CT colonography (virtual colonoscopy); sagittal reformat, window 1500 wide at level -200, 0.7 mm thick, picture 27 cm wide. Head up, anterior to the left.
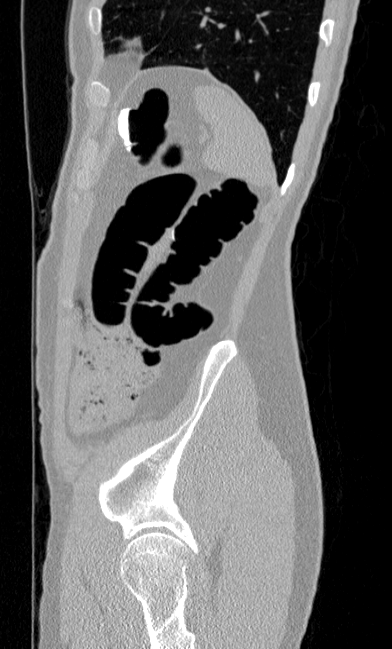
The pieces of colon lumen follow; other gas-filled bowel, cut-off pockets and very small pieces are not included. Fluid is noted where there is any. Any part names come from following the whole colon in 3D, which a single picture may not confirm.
Positions are pixels; a box gives two corners and an outline is an SVG path.
Patient prone: fluid settles along the front wall.
The plane lies 10 cm left of the midline. Colon lumen: 5 pieces.
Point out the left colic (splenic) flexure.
Descending colon running into the left colic (splenic) flexure, outline M151 89L162 90L167 98V113L162 125L164 137L146 162H141L142 157L139 154L127 150L119 134L118 117L123 109L137 110L145 94Z, 2.9 cm wide, fluid fills about 15%, contrast-tagged, about 1120 HU, up to 10 mm deep, fluid at x1=118 y1=109 x2=132 y2=150; x1=164 y1=147 x2=179 y2=165, 1.0 cm wide.
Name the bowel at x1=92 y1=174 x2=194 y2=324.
Transverse colon, 3.5 cm wide.
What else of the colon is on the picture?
Descending colon, x1=131 y1=303 x2=212 y2=346, 2.1 cm wide.
Descending colon, outline M230 179L245 183L256 198L250 221L241 220V228L227 241L219 237V252L215 257L209 255L205 265L200 263L197 275L188 283L170 281L173 291L168 293V299L137 300L154 271L177 253L171 247L176 241L175 229L189 209L198 205L202 195L211 198L210 191H221V185Z, 2.9 cm wide.